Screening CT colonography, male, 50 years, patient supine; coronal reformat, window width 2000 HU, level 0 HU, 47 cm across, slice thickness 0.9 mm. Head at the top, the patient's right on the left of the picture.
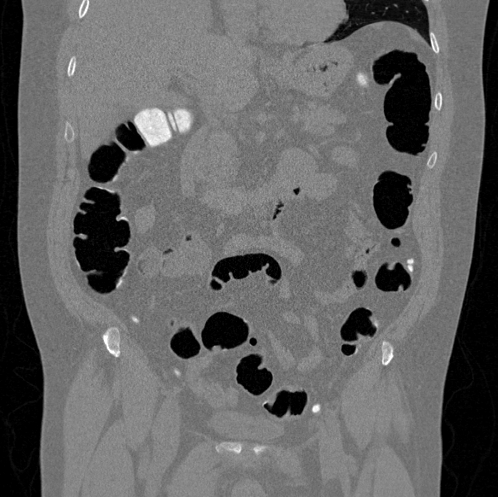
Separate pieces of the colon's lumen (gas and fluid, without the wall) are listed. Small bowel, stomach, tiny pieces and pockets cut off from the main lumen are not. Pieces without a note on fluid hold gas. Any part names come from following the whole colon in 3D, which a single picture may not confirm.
Pixels: a box is [left, top, right, bottom], an outline [x, y, x, y, ...], a point [x, y].
Colon lumen: 12 pieces.
Colon, on the patient's right, at [74, 187, 129, 292]: 3.2 cm wide, gas, with bright residue at its wall. Colon, on the patient's right, at [89, 143, 124, 181]: 2.6 cm wide, gas, with bright residue at its wall. Colon, on the patient's right, at outline [147, 108, 158, 108, 171, 114, 177, 109, 184, 109, 191, 116, 190, 125, 185, 131, 173, 130, 166, 141, 157, 145, 151, 146, 144, 139, 142, 141, 144, 145, 141, 148, 127, 148, 117, 137, 118, 127, 123, 124, 130, 131, 128, 125, 130, 122, 137, 132, 138, 128, 134, 122, 135, 115]: 3.3 cm wide, 75% of it is fluid, contrast-tagged, about 750 HU, fluid at [134, 108, 191, 145]. Colon, near the midline, at [202, 313, 247, 348]: 3.0 cm wide. Colon, near the midline, at [237, 354, 271, 394]: 2.2 cm wide. Colon, on the patient's left, at outline [282, 391, 289, 393, 305, 393, 306, 399, 300, 413, 291, 413, 291, 407, 289, 405, 286, 411, 282, 415, 278, 416, 265, 407, 264, 405, 266, 404, 270, 409, 277, 399, 279, 393]: 1.6 cm wide. Colon, on the patient's left, at outline [362, 307, 370, 312, 367, 318, 370, 322, 370, 325, 375, 329, 374, 332, 370, 335, 369, 333, 362, 334, 356, 330, 355, 339, 345, 340, 341, 334, 341, 329, 343, 325, 345, 324, 352, 312]: 1.8 cm wide. Colon, on the patient's left, at [342, 345, 354, 354]: 0.9 cm wide. Colon, on the patient's left, at [358, 73, 366, 84]: 0.7 cm wide, filled with fluid, contrast-tagged, about 550 HU. Colon, on the patient's left, at [373, 50, 430, 154]: 4.3 cm wide. Colon, on the patient's left, at [373, 172, 412, 228]: 3.3 cm wide. Colon, on the patient's left, at [376, 263, 409, 290]: 1.9 cm wide, gas-filled; some tagged residue lies along the wall.